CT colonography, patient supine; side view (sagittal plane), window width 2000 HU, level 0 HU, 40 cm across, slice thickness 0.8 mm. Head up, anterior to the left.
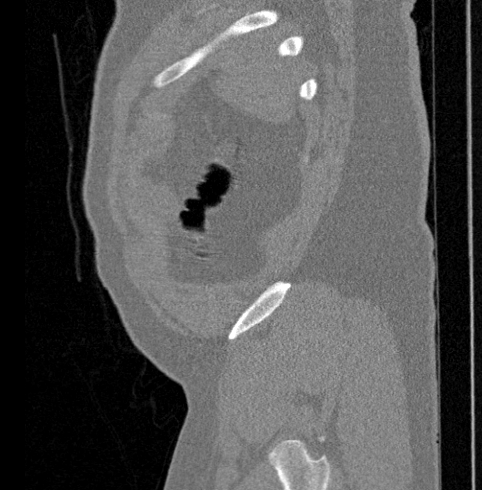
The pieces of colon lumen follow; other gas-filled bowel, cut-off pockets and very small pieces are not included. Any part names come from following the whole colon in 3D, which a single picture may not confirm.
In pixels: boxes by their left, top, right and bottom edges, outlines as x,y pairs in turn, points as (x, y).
The plane lies 13 cm left of the midline. Colon lumen: one piece.
1. Descending colon: outline (211,166,227,172,229,175,227,187,219,196,219,201,216,201,212,205,207,203,203,207,201,226,185,225,180,214,183,211,187,212,190,210,187,207,188,199,199,200,201,198,197,187,207,181,206,179,209,178,205,176,214,170); 1.8 cm wide; filled with gas.